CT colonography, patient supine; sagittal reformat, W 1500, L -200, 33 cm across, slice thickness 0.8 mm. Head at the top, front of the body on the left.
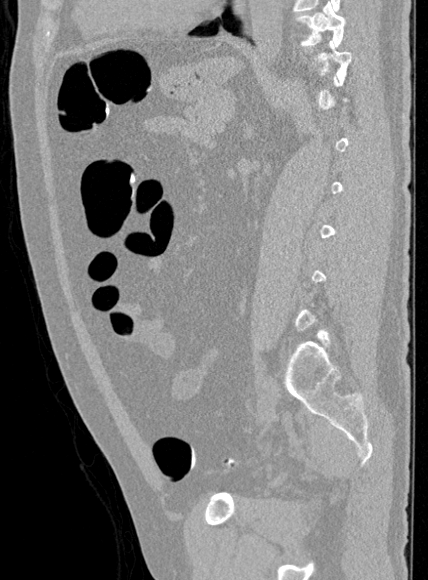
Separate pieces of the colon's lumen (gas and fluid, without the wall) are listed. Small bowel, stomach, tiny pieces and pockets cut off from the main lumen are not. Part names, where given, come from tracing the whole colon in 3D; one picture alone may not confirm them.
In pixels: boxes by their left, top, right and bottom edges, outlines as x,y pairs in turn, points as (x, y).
The plane lies 3 cm left of the midline. 4 separate pieces of colon lumen.
1. Transverse colon: outline (80,63,86,66,86,74,93,89,104,104,108,105,109,113,102,121,92,122,89,128,72,131,64,128,60,122,59,115,66,116,67,113,58,108,58,97,66,72); 2.9 cm wide; a little fluid, tagged bright, near 1020 HU, up to 4 mm deep, fluid at (l=105, t=107, r=109, b=113).
2. Transverse colon: (l=81, t=161, r=135, b=237); 4.0 cm wide; under 5% fluid, contrast-tagged, about 450 HU, up to 5 mm deep, fluid at (l=129, t=175, r=135, b=189).
3. Transverse colon: (l=90, t=50, r=150, b=104); 3.9 cm wide; gas-filled, no fluid.
4. Sigmoid colon: (l=153, t=438, r=190, b=481); 2.7 cm wide; gas, with bright residue at its wall.